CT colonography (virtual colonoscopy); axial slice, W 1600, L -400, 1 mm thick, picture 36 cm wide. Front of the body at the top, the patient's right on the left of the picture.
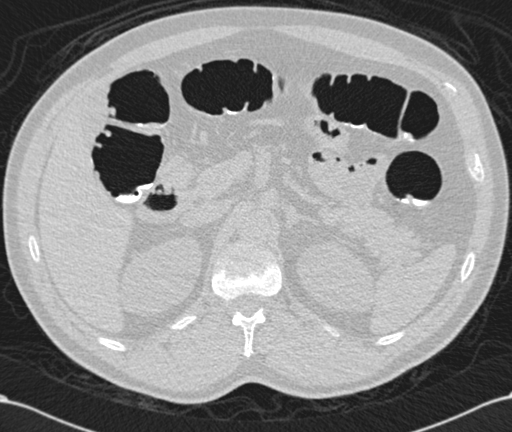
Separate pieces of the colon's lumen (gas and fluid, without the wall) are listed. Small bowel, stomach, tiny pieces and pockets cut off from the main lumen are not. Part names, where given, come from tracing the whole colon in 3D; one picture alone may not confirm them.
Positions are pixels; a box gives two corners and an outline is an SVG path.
Patient supine: fluid settles along the posterior wall.
Level: about 13 cm above the top of the iliac crests. 6 separate pieces of colon lumen.
1. Hepatic flexure running into the ascending colon, on the patient's right: x1=92 y1=125 x2=162 y2=202; 4.1 cm wide; 10% of it is fluid, contrast-tagged, about 890 HU, fluid at x1=114 y1=182 x2=153 y2=202.
2. Hepatic flexure, on the patient's right: x1=108 y1=71 x2=168 y2=122; 3.4 cm wide; gas only.
3. Transverse colon, near the midline: x1=182 y1=59 x2=271 y2=114; 3.2 cm wide; gas, with bright residue at its wall.
4. Transverse colon, on the patient's left: x1=313 y1=75 x2=405 y2=136; 3.3 cm wide; gas, with bright residue at its wall.
5. Descending colon, on the patient's left: x1=387 y1=151 x2=440 y2=205; 3.5 cm wide; about 10% fluid, contrast-tagged, about 520 HU, up to 8 mm deep, fluid at x1=399 y1=194 x2=428 y2=205.
6. Transverse colon, on the patient's left: x1=401 y1=92 x2=438 y2=138; 2.3 cm wide; no fluid.